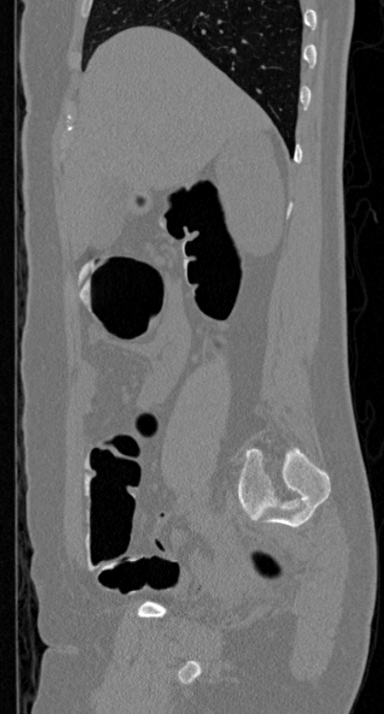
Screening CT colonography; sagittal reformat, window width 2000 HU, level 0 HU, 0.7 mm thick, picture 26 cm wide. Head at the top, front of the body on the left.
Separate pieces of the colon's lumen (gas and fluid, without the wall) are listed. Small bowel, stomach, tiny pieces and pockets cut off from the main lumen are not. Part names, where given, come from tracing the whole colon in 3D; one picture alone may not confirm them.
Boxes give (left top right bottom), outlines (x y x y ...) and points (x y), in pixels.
The fluid lies against the front wall of the bowel, so the patient is prone (face down).
The plane lies 6 cm right of the midline. The open lumen of the colon shows in 7 places.
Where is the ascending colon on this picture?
Ascending colon near the cecum, (85 448 140 566), 3.2 cm wide, about 15% fluid, tagged (290 HU), up to 7 mm deep, fluid at (85 453 94 566); (111 436 138 455), 1.2 cm wide, gas only; (137 414 156 435), 1.2 cm wide, no fluid; right colic (hepatic) flexure running into the ascending colon, outline (206 181 216 189 225 229 239 261 237 293 223 319 201 310 195 298 199 284 191 283 184 275 184 260 197 259 186 253 186 244 200 231 189 231 183 225 183 236 178 239 168 230 165 216 172 206 172 194 182 189 189 191), 3.0 cm wide, a little fluid, tagged bright, near 420 HU, up to 5 mm deep, fluid at (183 259 190 274).
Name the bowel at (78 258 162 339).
Transverse colon, 4.6 cm wide, 10% of it is fluid, tagged bright, near 350 HU, up to 12 mm deep, fluid at (78 262 95 308).
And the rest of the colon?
Cecum, (97 556 178 593), 2.0 cm wide, 5% of it is fluid, contrast-tagged, about 600 HU, fluid at (97 565 114 576).
Sigmoid colon, outline (256 554 261 554 270 557 278 567 277 573 270 576 268 573 266 575 265 573 261 572 258 569 253 556), 1.1 cm wide, gas only.